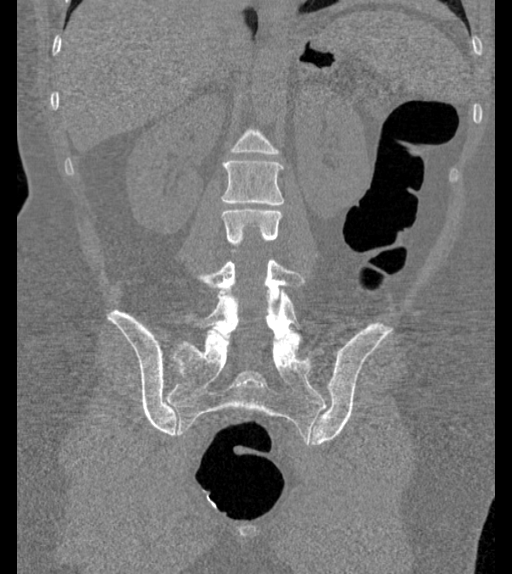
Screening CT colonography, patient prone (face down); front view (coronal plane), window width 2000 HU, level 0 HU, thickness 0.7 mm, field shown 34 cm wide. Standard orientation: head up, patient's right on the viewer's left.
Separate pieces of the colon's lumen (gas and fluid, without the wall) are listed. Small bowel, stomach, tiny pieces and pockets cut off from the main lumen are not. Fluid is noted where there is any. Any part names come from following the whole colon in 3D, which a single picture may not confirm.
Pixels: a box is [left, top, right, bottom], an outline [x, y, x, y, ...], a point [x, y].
The open lumen of the colon shows in 4 places.
Sigmoid colon near the rectum, near the midline, at [196, 422, 283, 519]: 4.1 cm wide, gas, with bright residue at its wall. Descending colon running into the left colic (splenic) flexure, on the patient's left, at outline [410, 101, 450, 105, 456, 113, 457, 126, 451, 137, 441, 143, 394, 139, 411, 157, 419, 157, 422, 162, 419, 188, 405, 188, 417, 200, 414, 220, 398, 229, 390, 244, 355, 250, 346, 242, 343, 232, 347, 214, 352, 207, 360, 206, 360, 200, 371, 188, 383, 124, 396, 108]: 3.3 cm wide. Descending colon, on the patient's left, at [362, 268, 381, 287]: 1.0 cm wide. Descending colon, on the patient's left, at outline [400, 247, 402, 247, 405, 250, 405, 256, 401, 267, 398, 268, 396, 271, 389, 273, 385, 271, 383, 268, 375, 265, 370, 261, 372, 258, 376, 257, 381, 252, 399, 249]: 1.4 cm wide.